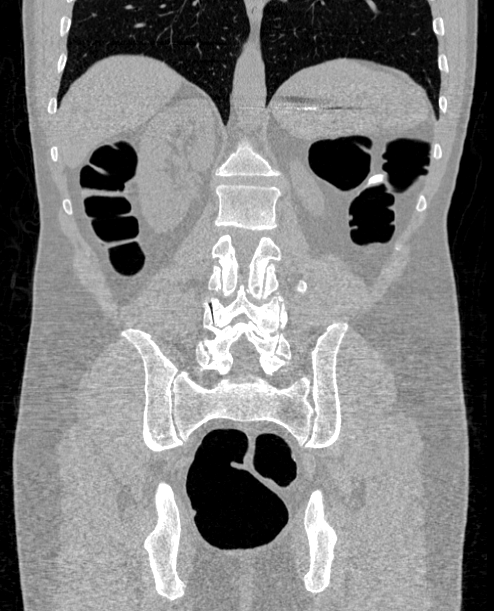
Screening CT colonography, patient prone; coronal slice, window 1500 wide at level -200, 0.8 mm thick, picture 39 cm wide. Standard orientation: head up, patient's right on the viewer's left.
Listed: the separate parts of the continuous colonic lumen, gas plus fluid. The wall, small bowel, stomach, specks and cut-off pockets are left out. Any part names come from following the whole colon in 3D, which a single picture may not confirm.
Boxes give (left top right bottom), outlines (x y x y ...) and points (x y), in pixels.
The open lumen of the colon shows in 8 places.
1. Colon, on the patient's right: (80 142 136 189); 2.3 cm wide; gas only.
2. Colon, on the patient's right: (84 197 137 241); 2.2 cm wide; gas-filled, no fluid.
3. Colon, on the patient's right: (110 242 144 274); 2.3 cm wide; no fluid.
4. Colon, near the midline: outline (231 429 245 435 247 446 242 463 233 460 229 465 248 472 274 493 286 509 287 520 267 542 248 548 222 549 199 531 197 511 192 507 186 485 204 437 214 430); 5.9 cm wide; gas only.
5. Colon, near the midline: (254 434 295 485); 2.8 cm wide; gas only.
6. Colon, on the patient's left: (309 136 370 189); 3.6 cm wide; gas-filled, no fluid.
7. Colon, on the patient's left: (349 184 393 244); 2.7 cm wide; gas, with bright residue at its wall.
8. Colon, on the patient's left: (383 139 428 190); 2.9 cm wide; no fluid.